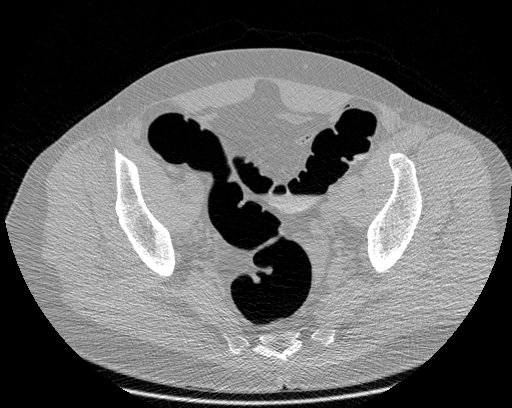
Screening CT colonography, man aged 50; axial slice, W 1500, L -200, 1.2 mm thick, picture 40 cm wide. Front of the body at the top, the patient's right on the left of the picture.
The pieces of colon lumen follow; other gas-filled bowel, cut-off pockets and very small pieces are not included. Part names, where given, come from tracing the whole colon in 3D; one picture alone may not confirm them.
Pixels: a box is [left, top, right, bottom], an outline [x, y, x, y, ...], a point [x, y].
Patient supine (face up): fluid settles along the posterior wall.
Height: about 12 cm below the iliac crests. The open lumen of the colon shows in 4 places.
Colon, on the patient's right, at outline [170, 113, 182, 115, 187, 123, 193, 120, 202, 132, 207, 130, 218, 139, 229, 169, 226, 181, 236, 183, 242, 193, 236, 206, 240, 209, 253, 202, 262, 213, 273, 215, 279, 222, 275, 235, 253, 248, 238, 247, 223, 237, 209, 214, 209, 196, 215, 182, 212, 172, 196, 169, 185, 161, 169, 162, 150, 144, 151, 124]: 3.3 cm wide, filled with gas. Colon, near the midline, at outline [281, 237, 294, 242, 305, 253, 310, 265, 309, 288, 304, 300, 289, 315, 274, 317, 264, 323, 254, 322, 256, 320, 247, 319, 235, 303, 231, 286, 241, 276, 258, 284, 262, 278, 257, 273, 270, 275, 272, 265, 261, 266, 253, 258]: 3.5 cm wide, gas-filled, no fluid. Colon, near the midline, at outline [237, 158, 241, 159, 241, 162, 244, 164, 251, 163, 251, 166, 257, 169, 258, 174, 260, 176, 268, 178, 272, 182, 266, 192, 255, 192, 243, 182, 238, 173, 238, 169, 233, 161]: 1.4 cm wide, filled with gas. Colon, on the patient's left, at outline [350, 109, 371, 113, 375, 118, 373, 133, 365, 137, 369, 142, 368, 148, 354, 153, 351, 159, 342, 155, 339, 158, 347, 165, 346, 170, 327, 186, 317, 202, 303, 208, 303, 194, 292, 192, 288, 184, 295, 178, 299, 183, 301, 171, 308, 171, 306, 163, 310, 156, 315, 155, 312, 144, 316, 136, 326, 129, 337, 135, 339, 132, 335, 125]: 2.5 cm wide, about 5% fluid, near 140 HU, up to 12 mm deep, fluid at [303, 194, 321, 208].